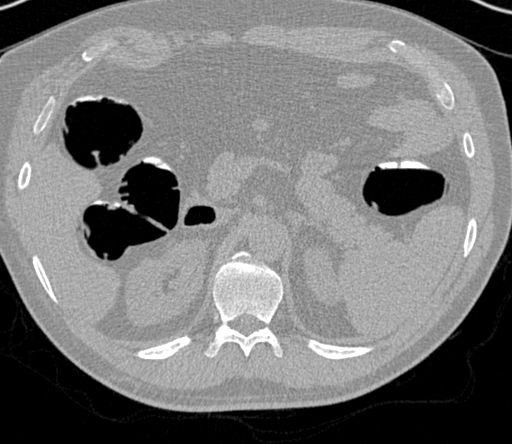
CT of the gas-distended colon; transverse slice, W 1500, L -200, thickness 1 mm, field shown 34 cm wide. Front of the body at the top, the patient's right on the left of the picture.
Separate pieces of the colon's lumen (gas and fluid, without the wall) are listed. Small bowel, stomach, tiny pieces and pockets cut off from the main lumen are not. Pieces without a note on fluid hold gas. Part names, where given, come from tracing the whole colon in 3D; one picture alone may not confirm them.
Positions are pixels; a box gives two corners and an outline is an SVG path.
Position: prone (lying on the front), as the fluid layers on the anterior side.
The slice lies about 16 cm above the iliac crests. Colon lumen: 3 pieces.
Transverse colon, on the patient's right, at x1=64 y1=96 x2=141 y2=167: 3.5 cm wide, 5% of it is fluid, tagged bright, near 380 HU, up to 5 mm deep, fluid at x1=75 y1=96 x2=102 y2=102. Right colic (hepatic) flexure running into the ascending colon, on the patient's right, at outline M152 157L165 163L176 181L170 188L178 190L174 225L170 229L149 215H141L165 233L127 245L114 259H109L105 251L100 257L88 243L91 229L84 220L85 211L90 206L106 205L108 211L121 208L137 215L135 205L121 198L129 192L119 190L128 185L122 179L126 173Z: 2.9 cm wide, fluid fills about 5%, tagged bright, near 530 HU, fluid at x1=143 y1=157 x2=169 y2=171. Descending colon, on the patient's left, at x1=363 y1=161 x2=443 y2=214: 3.3 cm wide, fluid fills about 10%, contrast-tagged, about 920 HU, up to 7 mm deep, fluid at x1=379 y1=161 x2=427 y2=170.